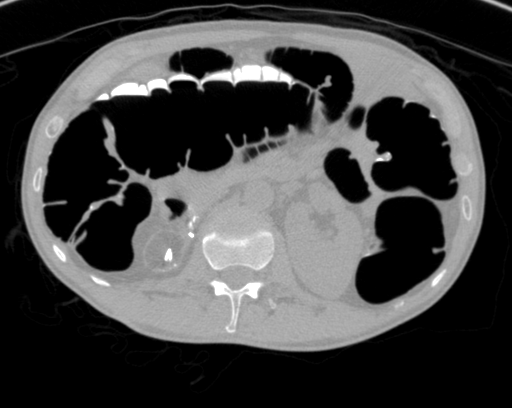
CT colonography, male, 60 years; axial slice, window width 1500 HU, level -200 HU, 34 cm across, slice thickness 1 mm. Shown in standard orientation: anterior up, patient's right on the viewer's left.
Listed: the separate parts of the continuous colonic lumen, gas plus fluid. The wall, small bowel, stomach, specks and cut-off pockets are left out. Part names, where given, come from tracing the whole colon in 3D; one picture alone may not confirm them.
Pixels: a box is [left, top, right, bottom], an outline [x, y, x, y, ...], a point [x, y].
The fluid lies against the front wall of the bowel, so the patient is prone.
Level: about 10 cm above the top of the iliac crests. 5 separate pieces of colon lumen.
| Part | Side | Place | Width | Content |
| --- | --- | --- | --- | --- |
| transverse colon running into the hepatic flexure | across the midline | outline [244, 65, 287, 75, 289, 91, 297, 84, 307, 89, 305, 103, 312, 96, 312, 104, 305, 127, 288, 123, 282, 133, 270, 134, 265, 125, 258, 140, 248, 142, 244, 132, 240, 145, 226, 132, 231, 155, 223, 164, 190, 167, 188, 147, 183, 165, 177, 161, 176, 171, 154, 178, 149, 167, 141, 173, 124, 162, 115, 127, 103, 114, 103, 146, 127, 177, 106, 180, 119, 186, 117, 191, 91, 201, 66, 240, 53, 232, 45, 207, 68, 201, 44, 201, 50, 156, 70, 123, 100, 95, 125, 83, 144, 85, 178, 74, 191, 76, 203, 93, 203, 79] | 5.4 cm | 10% of it is fluid, contrast-tagged, about 620 HU, up to 15 mm deep, fluid at [201, 65, 291, 87] and outline [178, 74, 189, 75, 194, 79, 194, 82, 189, 80, 173, 81, 169, 84, 170, 88, 168, 88, 168, 93, 164, 89, 155, 89, 149, 97, 125, 96, 106, 101, 96, 101, 100, 95, 109, 93, 116, 87, 125, 83, 144, 85, 154, 79, 167, 80] |
| ascending colon near the hepatic flexure | on the patient's right | outline [130, 184, 143, 186, 150, 196, 148, 213, 135, 225, 130, 238, 131, 261, 123, 269, 105, 270, 93, 266, 77, 250, 86, 238, 87, 230, 85, 228, 77, 236, 76, 233, 103, 204, 112, 202, 121, 207, 126, 197, 124, 192] | 3.1 cm | no fluid |
| transverse colon | on the patient's left | [351, 109, 363, 126] | 0.8 cm | no fluid |
| descending colon | on the patient's left | [356, 197, 443, 302] | 4.0 cm | gas-filled, no fluid |
| transverse colon | on the patient's left | [367, 98, 456, 198] | 3.6 cm | gas-filled; some tagged residue lies along the wall |